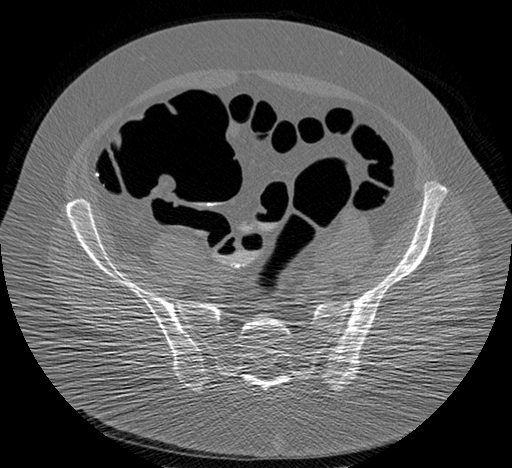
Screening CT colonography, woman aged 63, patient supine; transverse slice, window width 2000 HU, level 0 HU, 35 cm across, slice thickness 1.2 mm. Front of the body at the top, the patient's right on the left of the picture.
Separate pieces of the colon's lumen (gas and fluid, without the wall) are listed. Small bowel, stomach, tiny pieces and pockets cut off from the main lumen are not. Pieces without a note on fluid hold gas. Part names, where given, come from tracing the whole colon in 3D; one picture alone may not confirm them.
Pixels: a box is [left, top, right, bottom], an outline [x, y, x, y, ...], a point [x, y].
The slice lies about 6 cm below the top of the iliac crests. The open lumen of the colon shows in 4 places.
| Part | Side | Place | Width | Content |
| --- | --- | --- | --- | --- |
| colon | on the patient's right | outline [104, 150, 107, 153, 114, 174, 118, 181, 120, 189, 119, 192, 109, 190, 105, 186, 106, 183, 102, 183, 99, 178, 100, 173, 98, 171, 97, 164] | 1.1 cm | gas |
| colon | on the patient's right | [111, 90, 241, 205] | 4.7 cm | under 5% fluid, tagged (530 HU), up to 3 mm deep, fluid at [199, 201, 221, 205] |
| colon | near the midline | outline [293, 215, 310, 225, 314, 233, 311, 235, 311, 239, 294, 256, 288, 258, 288, 261, 279, 266, 282, 268, 274, 270, 278, 272, 273, 275, 275, 278, 268, 278, 260, 273, 266, 271, 266, 265, 268, 266, 268, 263, 271, 262, 270, 259, 278, 245, 276, 244, 278, 242, 277, 239] | 1.9 cm | gas |
| colon | on the patient's left | [293, 158, 350, 226] | 3.6 cm | gas |
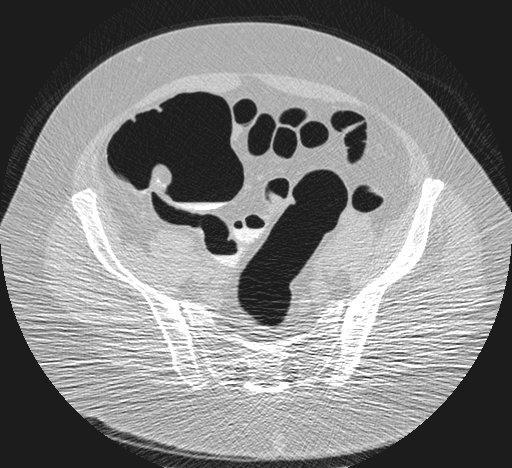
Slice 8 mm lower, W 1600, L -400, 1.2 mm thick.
Colon lumen: 2 pieces.
| Part | Side | Place | Width | Content |
| --- | --- | --- | --- | --- |
| colon | on the patient's right | [107, 92, 243, 209] | 5.3 cm | under 5% fluid, tagged (420 HU), up to 6 mm deep, fluid at [180, 201, 226, 209] |
| colon | near the midline | outline [320, 170, 332, 172, 340, 179, 346, 190, 345, 205, 335, 225, 322, 234, 288, 283, 287, 308, 273, 309, 286, 310, 281, 321, 262, 324, 259, 321, 263, 318, 254, 317, 261, 314, 250, 314, 241, 306, 244, 304, 238, 296, 239, 280, 275, 224, 296, 203, 294, 188, 304, 176] | 3.5 cm | gas |
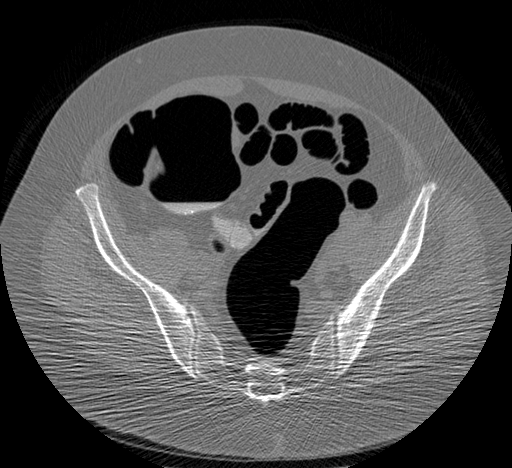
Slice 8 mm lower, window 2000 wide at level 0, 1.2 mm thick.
Colon lumen: 2 pieces.
| Part | Side | Place | Width | Content |
| --- | --- | --- | --- | --- |
| colon | on the patient's right | [110, 95, 240, 213] | 5.2 cm | 5% of it is fluid, tagged (370 HU), up to 10 mm deep, fluid at [160, 200, 223, 213] |
| colon | near the midline | outline [312, 178, 337, 185, 344, 206, 338, 214, 337, 226, 326, 235, 306, 271, 298, 279, 289, 280, 289, 285, 298, 291, 292, 330, 250, 334, 292, 335, 279, 340, 287, 342, 282, 345, 284, 348, 258, 353, 253, 349, 262, 348, 249, 344, 268, 340, 247, 340, 238, 325, 253, 324, 236, 323, 233, 319, 239, 317, 232, 316, 228, 309, 229, 278, 236, 263, 269, 231, 290, 203, 292, 187] | 4.3 cm | gas, with bright residue at its wall |